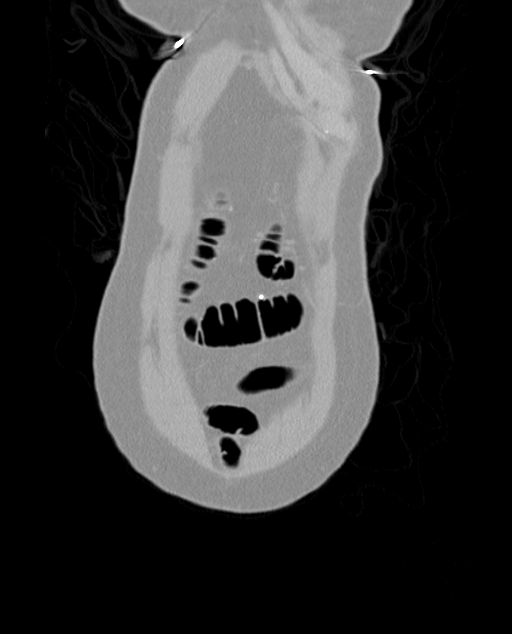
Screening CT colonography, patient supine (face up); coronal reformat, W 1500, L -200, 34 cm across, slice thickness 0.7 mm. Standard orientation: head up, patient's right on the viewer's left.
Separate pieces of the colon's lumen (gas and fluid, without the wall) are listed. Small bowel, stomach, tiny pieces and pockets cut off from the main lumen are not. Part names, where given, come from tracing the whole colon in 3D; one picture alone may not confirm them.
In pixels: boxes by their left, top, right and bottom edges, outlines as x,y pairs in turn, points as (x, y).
5 separate pieces of colon lumen.
Transverse colon, on the patient's right, at (l=185, t=320, r=195, b=336): 0.7 cm wide, no fluid. Transverse colon, on the patient's right, at (l=199, t=246, r=212, b=257): 0.7 cm wide, gas only. Transverse colon near the hepatic flexure, on the patient's right, at (l=202, t=219, r=222, b=234): 1.0 cm wide, gas-filled, no fluid. Transverse colon, near the midline, at (l=202, t=299, r=260, b=346): 1.7 cm wide, filled with gas. Transverse colon, near the midline, at (l=259, t=295, r=301, b=336): 1.7 cm wide, gas-filled, no fluid.